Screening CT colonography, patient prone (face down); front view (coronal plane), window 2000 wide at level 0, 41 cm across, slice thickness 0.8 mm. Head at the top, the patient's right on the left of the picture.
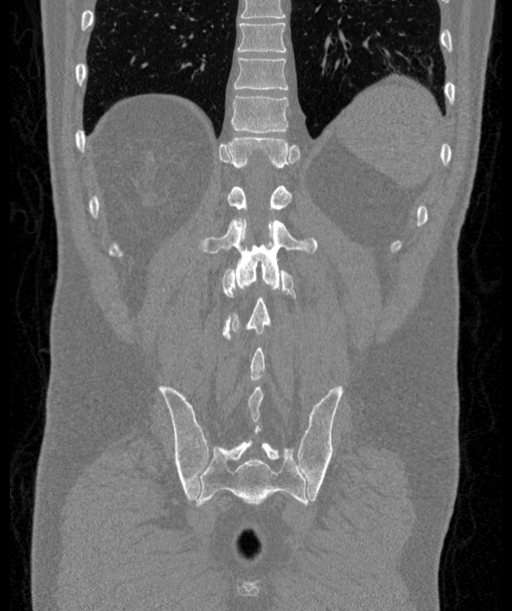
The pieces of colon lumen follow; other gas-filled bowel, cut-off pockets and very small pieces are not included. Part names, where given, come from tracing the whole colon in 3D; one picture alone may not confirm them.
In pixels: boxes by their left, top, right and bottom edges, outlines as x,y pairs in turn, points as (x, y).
Colon lumen: one piece.
Rectum, near the midline, at outline (251,531,258,545,256,547,256,550,253,551,250,555,247,555,241,548,241,544,239,541,244,532,249,533): 1.3 cm wide, gas only.